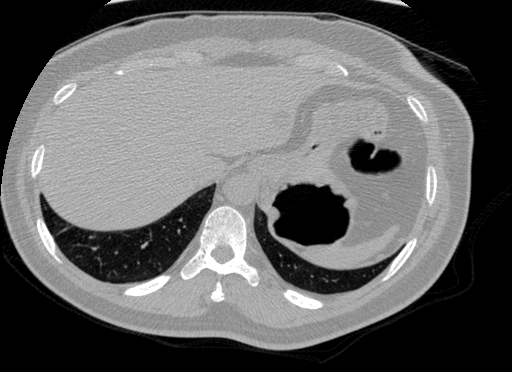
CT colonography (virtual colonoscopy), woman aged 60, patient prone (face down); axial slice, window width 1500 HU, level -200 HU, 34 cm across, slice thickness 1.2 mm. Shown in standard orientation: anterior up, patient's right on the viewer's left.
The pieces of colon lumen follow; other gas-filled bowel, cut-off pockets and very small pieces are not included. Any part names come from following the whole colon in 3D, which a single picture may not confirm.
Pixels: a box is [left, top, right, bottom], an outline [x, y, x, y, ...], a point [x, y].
Height: about 19 cm above the iliac crests. One piece of colon lumen.
1. Splenic flexure, on the patient's left: [350, 141, 399, 171]; 1.3 cm wide; gas only.